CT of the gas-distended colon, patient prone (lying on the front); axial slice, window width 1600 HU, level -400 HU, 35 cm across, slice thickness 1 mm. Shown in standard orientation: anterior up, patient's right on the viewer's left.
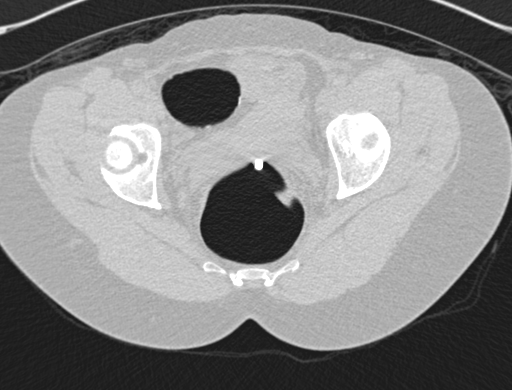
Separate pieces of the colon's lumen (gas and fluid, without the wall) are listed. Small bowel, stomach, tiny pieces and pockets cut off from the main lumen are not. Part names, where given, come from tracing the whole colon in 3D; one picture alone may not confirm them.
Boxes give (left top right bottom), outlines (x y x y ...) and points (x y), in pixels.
Height: about 11 cm below the top of the iliac crests. 2 separate pieces of colon lumen.
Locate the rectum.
Near the midline, (201 162 303 263), 5.5 cm wide, gas, with bright residue at its wall.
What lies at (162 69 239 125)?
Cecum, 3.8 cm wide, gas only.